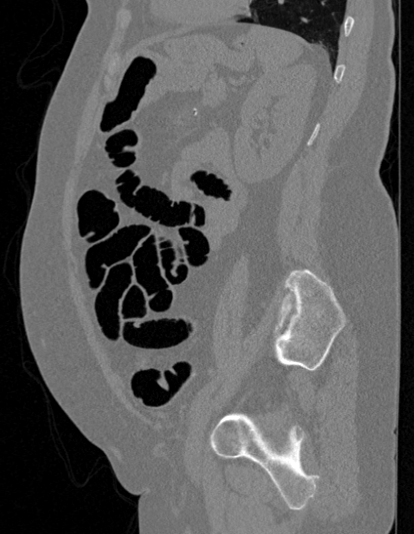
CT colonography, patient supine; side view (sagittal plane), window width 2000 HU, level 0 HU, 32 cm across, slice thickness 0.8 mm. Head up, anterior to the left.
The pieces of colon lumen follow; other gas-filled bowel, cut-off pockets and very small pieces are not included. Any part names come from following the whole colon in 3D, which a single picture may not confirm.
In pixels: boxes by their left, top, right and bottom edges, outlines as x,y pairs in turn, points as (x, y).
The plane lies 6 cm left of the midline. Colon lumen: 2 pieces.
1. Transverse colon: (l=78, t=191, r=118, b=241); 2.7 cm wide; gas-filled, no fluid.
2. Sigmoid colon: outline (184,362,189,366,189,374,164,403,148,405,144,403,141,397,134,394,132,379,137,372,150,369,158,371,159,375,155,381,167,392,169,390,169,383,165,376,165,371,169,371,176,376,177,372,173,366); 1.9 cm wide; gas only.